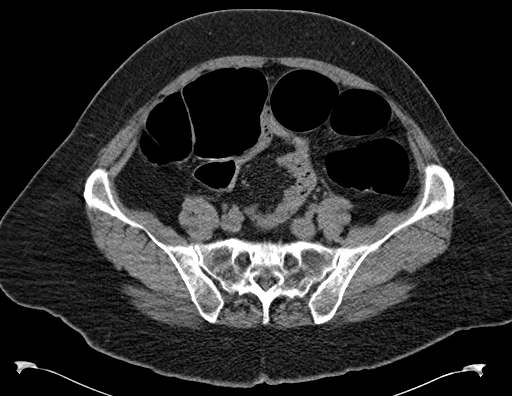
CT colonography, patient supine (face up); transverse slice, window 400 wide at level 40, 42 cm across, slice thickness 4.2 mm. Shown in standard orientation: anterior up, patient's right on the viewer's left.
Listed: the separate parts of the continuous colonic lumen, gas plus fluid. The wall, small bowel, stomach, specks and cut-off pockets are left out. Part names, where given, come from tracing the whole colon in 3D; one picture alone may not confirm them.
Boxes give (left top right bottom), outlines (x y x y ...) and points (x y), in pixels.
Height: about 5 cm below the iliac crests. Colon lumen: 6 pieces.
1. Upper cecum or lowest ascending colon, on the patient's right: outline (146 136 166 157 166 159 158 161 156 159 151 158 145 152 143 148 143 139); 1.0 cm wide; no fluid.
2. Cecum near the ascending colon, on the patient's right: (147 94 189 157); 3.0 cm wide; no fluid.
3. Cecum, on the patient's right: (184 69 266 156); 5.7 cm wide; no fluid.
4. Sigmoid colon, on the patient's left: (271 71 336 129); 4.7 cm wide; gas-filled, no fluid.
5. Sigmoid-descending junction, on the patient's left: (329 140 406 192); 3.8 cm wide; gas only.
6. Sigmoid colon, on the patient's left: (331 90 389 133); 3.6 cm wide; filled with gas.